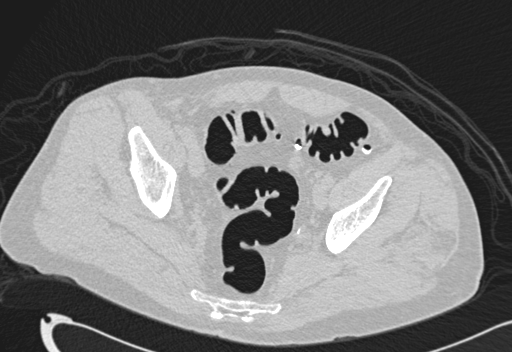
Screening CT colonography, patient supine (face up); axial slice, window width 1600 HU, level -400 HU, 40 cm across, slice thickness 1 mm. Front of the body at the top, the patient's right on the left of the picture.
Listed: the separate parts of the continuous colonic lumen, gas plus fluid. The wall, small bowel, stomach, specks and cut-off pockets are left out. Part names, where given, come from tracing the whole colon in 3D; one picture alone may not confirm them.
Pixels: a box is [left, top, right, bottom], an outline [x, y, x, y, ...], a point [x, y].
The slice lies about 11 cm below the top of the iliac crests. Colon lumen: 4 pieces.
1. Sigmoid colon, near the midline: [205, 117, 234, 163]; 1.9 cm wide; filled with gas.
2. Sigmoid colon near the rectum, near the midline: outline [252, 167, 262, 167, 265, 173, 274, 167, 290, 175, 297, 187, 297, 200, 289, 207, 294, 215, 287, 234, 265, 244, 256, 238, 253, 244, 239, 241, 241, 249, 257, 252, 264, 267, 260, 286, 243, 292, 224, 280, 225, 273, 235, 269, 224, 263, 225, 229, 232, 220, 252, 211, 270, 217, 265, 202, 280, 195, 276, 189, 270, 192, 266, 189, 261, 195, 256, 187, 256, 198, 248, 206, 227, 205, 223, 195, 240, 173]; 2.4 cm wide; filled with gas.
3. Sigmoid colon, near the midline: [242, 111, 265, 141]; 1.4 cm wide; gas-filled, no fluid.
4. Sigmoid colon, on the patient's left: outline [345, 112, 365, 124, 365, 136, 360, 136, 357, 144, 352, 140, 348, 143, 352, 148, 349, 155, 341, 149, 337, 159, 331, 152, 328, 160, 322, 160, 318, 149, 311, 155, 312, 139, 307, 140, 308, 136, 314, 135, 319, 127, 321, 133, 328, 137, 332, 132, 331, 125, 337, 138, 339, 132, 335, 120, 342, 124, 345, 120, 341, 115]; 1.7 cm wide; filled with gas.
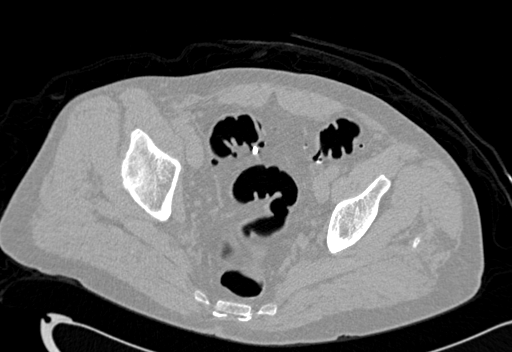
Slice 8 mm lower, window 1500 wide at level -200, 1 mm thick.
4 separate pieces of colon lumen.
1. Sigmoid colon, near the midline: outline [242, 115, 248, 116, 252, 121, 257, 136, 256, 140, 250, 143, 251, 148, 245, 140, 243, 140, 241, 144, 238, 144, 233, 136, 229, 138, 229, 141, 223, 138, 221, 140, 230, 150, 230, 153, 220, 156, 213, 149, 210, 141, 215, 126, 227, 117, 233, 118, 236, 121, 238, 117]; 1.7 cm wide; gas only.
2. Rectosigmoid region, near the midline: [221, 272, 260, 296]; 1.4 cm wide; filled with gas.
3. Sigmoid colon, near the midline: outline [255, 166, 263, 166, 265, 169, 276, 167, 289, 176, 296, 187, 295, 200, 285, 207, 287, 212, 282, 224, 267, 232, 259, 232, 253, 227, 244, 229, 259, 220, 273, 217, 271, 203, 279, 199, 283, 195, 282, 192, 276, 190, 271, 195, 266, 192, 263, 197, 259, 197, 258, 192, 254, 190, 253, 198, 244, 202, 237, 199, 233, 191, 238, 177]; 1.9 cm wide; gas only.
4. Sigmoid colon, on the patient's left: outline [339, 119, 344, 119, 355, 124, 358, 128, 358, 132, 351, 140, 350, 152, 346, 152, 345, 147, 341, 145, 340, 155, 338, 157, 334, 157, 330, 147, 327, 149, 326, 154, 324, 153, 320, 133, 327, 129, 331, 124, 334, 129, 337, 130, 339, 127, 337, 120]; 1.5 cm wide; filled with gas.
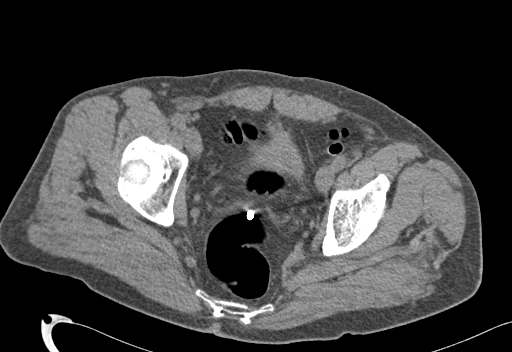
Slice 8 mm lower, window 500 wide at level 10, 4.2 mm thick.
Colon lumen: 3 pieces.
1. Rectum near the sigmoid colon, near the midline: outline [245, 213, 245, 222, 252, 222, 255, 216, 259, 231, 258, 235, 240, 242, 238, 246, 241, 250, 254, 250, 267, 265, 265, 289, 255, 296, 243, 296, 235, 292, 233, 288, 238, 286, 240, 278, 221, 278, 211, 269, 208, 260, 213, 231, 224, 221]; 2.8 cm wide; gas-filled; some tagged residue lies along the wall.
2. Sigmoid colon, near the midline: [233, 128, 241, 141]; 0.6 cm wide; gas-filled, no fluid.
3. Sigmoid colon, near the midline: [254, 176, 275, 189]; 0.9 cm wide; no fluid.